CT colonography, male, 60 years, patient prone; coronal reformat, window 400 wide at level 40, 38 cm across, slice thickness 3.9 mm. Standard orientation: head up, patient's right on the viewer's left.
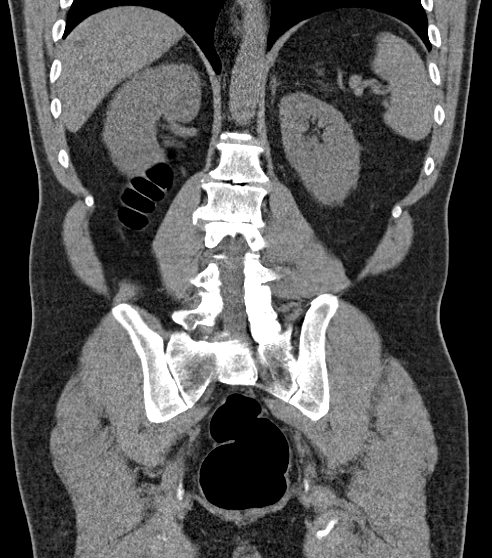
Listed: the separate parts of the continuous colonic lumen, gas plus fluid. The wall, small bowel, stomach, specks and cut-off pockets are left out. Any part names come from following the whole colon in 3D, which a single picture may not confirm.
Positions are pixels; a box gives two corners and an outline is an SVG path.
5 separate pieces of colon lumen.
Ascending colon, on the patient's right, at outline M124 209L135 212L143 217L144 219L142 223L136 227L128 225L121 215V211Z: 1.1 cm wide, no fluid. Ascending colon, on the patient's right, at outline M128 191H133L135 194L150 202L152 204L151 208L147 211H144L126 203L125 197Z: 1.0 cm wide, no fluid. Ascending colon, on the patient's right, at outline M141 179L156 187L161 192V196L157 199H154L136 187L134 185V182Z: 0.9 cm wide, gas-filled, no fluid. Ascending colon near the right colic (hepatic) flexure, on the patient's right, at x1=149 y1=167 x2=169 y2=186: 1.2 cm wide, filled with gas. Rectum near the sigmoid colon, across the midline, at x1=201 y1=395 x2=287 y2=507: 5.2 cm wide, no fluid.